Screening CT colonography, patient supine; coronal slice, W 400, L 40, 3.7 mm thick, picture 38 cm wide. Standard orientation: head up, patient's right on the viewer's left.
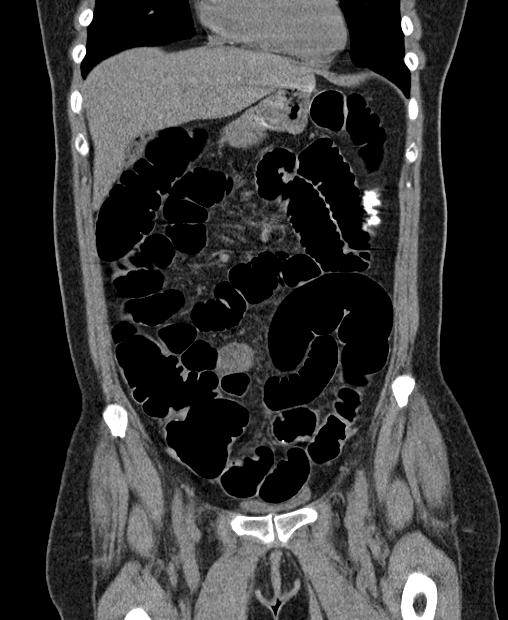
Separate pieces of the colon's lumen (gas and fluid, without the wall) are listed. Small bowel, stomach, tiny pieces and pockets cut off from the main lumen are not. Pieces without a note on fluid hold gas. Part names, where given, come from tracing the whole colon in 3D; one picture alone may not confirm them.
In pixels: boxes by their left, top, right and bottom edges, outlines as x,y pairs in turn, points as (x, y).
Colon lumen: 10 pieces.
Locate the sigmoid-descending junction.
On the patient's left, (l=338, t=404, r=353, b=417), 0.9 cm wide; on the patient's left, (l=341, t=390, r=356, b=403), 0.6 cm wide.
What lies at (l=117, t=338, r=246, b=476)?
Cecum near the ascending colon, 3.7 cm wide.
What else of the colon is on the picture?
Hepatic flexure running into the ascending colon, on the patient's right, outline (168,130,182,131,195,147,193,155,183,170,168,181,164,191,154,189,159,203,156,208,147,208,153,213,150,230,139,230,140,237,115,258,102,258,97,225,103,205,116,186,129,188,122,180,125,173,140,177,136,168,140,162,156,166,149,158,149,148,160,142), 3.3 cm wide.
Ascending colon, on the patient's right, (l=114, t=325, r=133, b=340), 0.9 cm wide.
Sigmoid colon, on the patient's left, (l=270, t=275, r=391, b=372), 3.5 cm wide.
Sigmoid colon, on the patient's left, outline (299,410,306,410,312,414,314,422,311,431,300,431,289,440,280,438,276,433,275,425,287,421,289,417,285,414,286,413), 1.6 cm wide.
Sigmoid colon, on the patient's left, outline (331,416,343,425,342,429,344,437,338,437,336,439,338,451,332,457,317,460,312,456,309,448,316,443,316,438,320,431,329,424,329,418), 1.7 cm wide.
Splenic flexure, on the patient's left, (l=311, t=91, r=342, b=128), 2.2 cm wide.
Splenic flexure, on the patient's left, outline (352,95,357,95,362,99,364,104,362,109,367,110,368,117,374,117,376,120,375,128,379,131,380,136,375,146,371,146,374,141,372,138,371,140,360,141,356,137,354,131,349,129,349,99), 1.7 cm wide.